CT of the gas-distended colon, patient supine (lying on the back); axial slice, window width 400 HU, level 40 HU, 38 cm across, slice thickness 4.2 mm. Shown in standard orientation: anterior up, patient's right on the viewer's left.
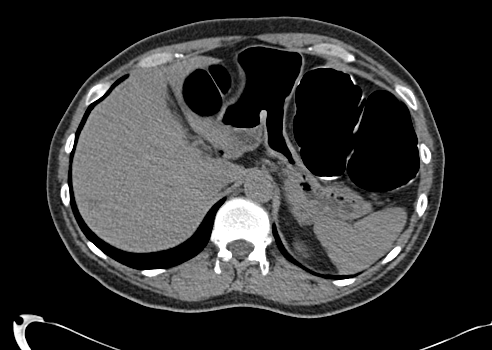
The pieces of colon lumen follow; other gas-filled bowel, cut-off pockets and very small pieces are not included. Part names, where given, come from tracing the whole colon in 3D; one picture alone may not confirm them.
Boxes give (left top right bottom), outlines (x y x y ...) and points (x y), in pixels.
Level: about 18 cm above the iliac crests. Colon lumen: 3 pieces.
1. Hepatic flexure, on the patient's right: (186 72 219 112); 2.3 cm wide; gas-filled, no fluid.
2. Hepatic flexure, near the midline: (211 68 227 89); 0.9 cm wide; filled with gas.
3. Left colic (splenic) flexure running into the transverse colon, on the patient's left: (294 69 418 190); 4.6 cm wide; under 5% fluid, tagged (330 HU), up to 5 mm deep, fluid at (314 175 336 180).
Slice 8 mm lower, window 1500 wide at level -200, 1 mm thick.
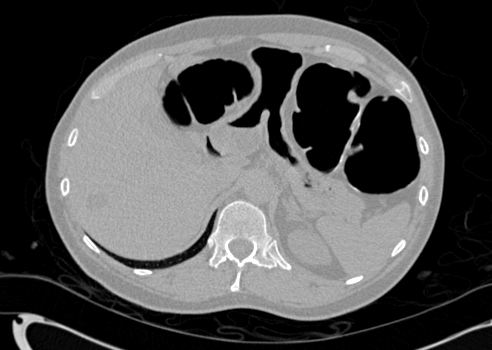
3 separate pieces of colon lumen.
1. Hepatic flexure, on the patient's right: (163 59 252 124); 3.7 cm wide; gas only.
2. Transverse colon near the left colic (splenic) flexure, on the patient's left: outline (320 63 346 71 352 77 356 72 369 84 361 96 354 87 347 91 346 100 358 105 358 109 338 161 328 171 310 163 306 153 313 147 301 146 293 132 293 113 301 111 297 100 299 80 306 69); 4.0 cm wide; gas, with bright residue at its wall.
3. Descending colon near the left colic (splenic) flexure, on the patient's left: (345 96 419 193); 4.5 cm wide; gas, with bright residue at its wall.
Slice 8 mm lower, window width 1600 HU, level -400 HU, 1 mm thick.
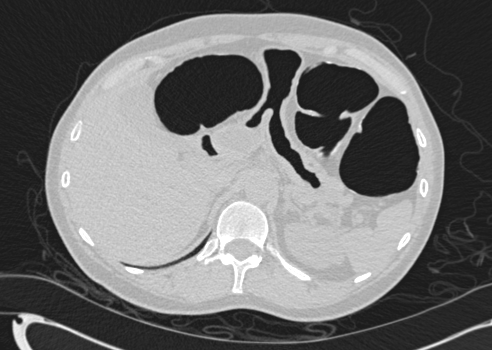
The open lumen of the colon shows in 3 places.
1. Hepatic flexure, on the patient's right: (155 55 262 134); 5.2 cm wide; gas-filled, no fluid.
2. Transverse colon near the left colic (splenic) flexure, on the patient's left: outline (323 63 363 71 377 86 376 96 366 105 354 111 344 109 338 115 339 120 349 118 350 123 326 154 323 145 310 147 303 143 295 123 297 112 311 117 323 116 316 110 302 107 297 95 303 72); 3.9 cm wide; gas only.
3. Descending colon near the left colic (splenic) flexure, on the patient's left: (340 97 418 195); 5.3 cm wide; gas-filled; some tagged residue lies along the wall.